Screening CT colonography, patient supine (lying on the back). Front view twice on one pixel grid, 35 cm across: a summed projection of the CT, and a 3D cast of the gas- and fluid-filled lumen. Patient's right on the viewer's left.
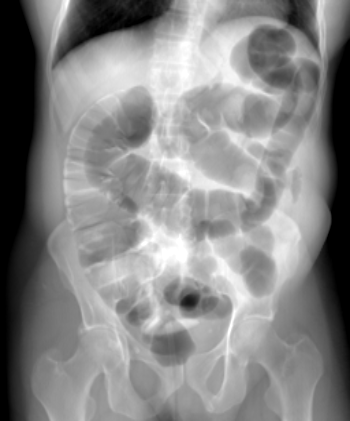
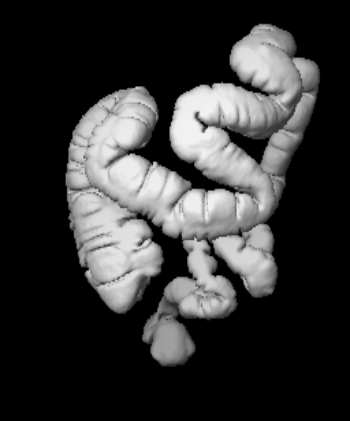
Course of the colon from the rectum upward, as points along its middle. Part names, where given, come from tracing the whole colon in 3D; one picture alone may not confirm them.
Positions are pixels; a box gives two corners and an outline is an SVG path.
Rectum: (x=163, y=356) -> (x=156, y=329) -> (x=176, y=302) -> (x=189, y=300).
Rectosigmoid region: (x=189, y=300) -> (x=180, y=291) -> (x=204, y=301).
Sigmoid colon: (x=204, y=301) -> (x=195, y=308) -> (x=228, y=297) -> (x=203, y=273) -> (x=196, y=239) -> (x=223, y=238) -> (x=244, y=261) -> (x=262, y=285) -> (x=258, y=285).
Sigmoid-descending junction: (x=258, y=285) -> (x=256, y=254) -> (x=254, y=222) -> (x=263, y=204).
Descending colon: (x=263, y=204) -> (x=269, y=177) -> (x=286, y=143) -> (x=298, y=108) -> (x=307, y=80) -> (x=282, y=74) -> (x=263, y=57).
Splenic flexure: (x=263, y=57) -> (x=273, y=41) -> (x=256, y=53).
Transverse colon: (x=256, y=53) -> (x=263, y=68) -> (x=287, y=94) -> (x=263, y=117) -> (x=234, y=106) -> (x=196, y=105) -> (x=191, y=138) -> (x=221, y=160) -> (x=255, y=180) -> (x=256, y=212) -> (x=218, y=217) -> (x=181, y=216) -> (x=150, y=193) -> (x=117, y=176) -> (x=112, y=142) -> (x=135, y=123).
Hepatic flexure: (x=135, y=123) -> (x=127, y=100) -> (x=103, y=117).
Ascending colon: (x=103, y=117) -> (x=89, y=150) -> (x=87, y=186) -> (x=102, y=222) -> (x=111, y=239).
Cecum-ascending junction: (x=111, y=239) -> (x=125, y=273).
Cecum: (x=125, y=273) -> (x=114, y=280).
Centerline length 181 cm. Gas 1,660 mL, fluid 270 mL. The largest share of the fluid, 130 mL, is in the ascending colon. The lumen is widest in the ascending colon (4.7 cm). Above the top of the iliac crests, the splenic flexure rises 16 cm and the hepatic flexure 10 cm.